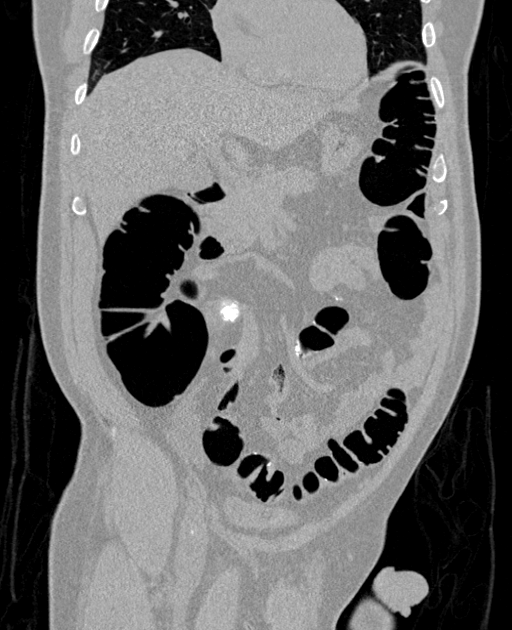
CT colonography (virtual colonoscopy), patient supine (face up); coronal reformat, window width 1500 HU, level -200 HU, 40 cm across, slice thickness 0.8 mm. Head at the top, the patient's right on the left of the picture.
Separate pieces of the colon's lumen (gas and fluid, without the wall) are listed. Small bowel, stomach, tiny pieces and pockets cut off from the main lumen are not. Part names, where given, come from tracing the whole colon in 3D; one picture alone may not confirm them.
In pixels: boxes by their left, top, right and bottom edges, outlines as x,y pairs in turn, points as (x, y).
Colon lumen: 16 pieces.
Right colic (hepatic) flexure running into the ascending colon, on the patient's right, at (l=99, t=195, r=198, b=307): 4.9 cm wide, no fluid. Ascending colon, on the patient's right, at (l=102, t=311, r=143, b=335): 1.7 cm wide, gas-filled, no fluid. Ascending colon, on the patient's right, at outline (175,300,200,312,207,333,204,354,180,393,165,404,146,405,126,387,107,345,145,324,144,338,159,324,170,333,166,306): 5.1 cm wide, gas only. Cecum, on the patient's right, at (l=182, t=282, r=195, b=296): 0.7 cm wide, gas-filled, no fluid. Sigmoid colon, near the midline, at (l=203, t=417, r=242, b=465): 2.8 cm wide, no fluid. Cecum, near the midline, at (l=220, t=306, r=238, b=321): 1.2 cm wide, fluid-filled, almost no gas, tagged bright, near 970 HU. Colon, near the midline, at (l=221, t=349, r=234, b=362): 0.7 cm wide, gas only. Sigmoid colon, near the midline, at outline (252,455,259,455,265,461,257,465,247,475,242,476,239,473,238,468,245,458): 1.1 cm wide, gas only. Sigmoid colon, near the midline, at outline (264,463,266,470,264,477,267,482,272,478,275,471,281,472,283,477,282,483,277,489,278,492,281,491,276,495,275,493,269,495,265,501,258,497,257,493,250,486,254,483,259,475,264,466): 1.3 cm wide, gas-filled, no fluid. Transverse colon, on the patient's left, at outline (327,307,339,307,347,313,347,321,335,333,331,332,328,334,333,343,320,349,311,348,311,351,307,354,296,354,293,348,296,344,302,342,300,333,304,329,311,326,321,332,323,331,322,329,325,329,316,323,315,319,318,313): 1.8 cm wide, about 10% fluid, tagged (220 HU), fluid at (l=293, t=344, r=310, b=353). Sigmoid colon, on the patient's left, at (l=303, t=472, r=318, b=491): 1.1 cm wide, gas only. Sigmoid colon, on the patient's left, at (l=315, t=457, r=337, b=480): 1.4 cm wide, gas-filled, no fluid. Sigmoid colon, on the patient's left, at outline (330,439,333,439,337,445,350,457,351,460,355,462,357,467,353,471,341,465,334,457,333,452,328,445): 0.9 cm wide, gas-filled, no fluid. Sigmoid colon near the descending colon, on the patient's left, at outline (390,389,397,389,403,393,404,400,401,402,405,406,406,421,402,430,396,431,398,435,395,442,391,446,389,444,385,446,388,451,386,454,378,449,376,452,381,458,366,464,344,445,344,440,350,433,358,430,368,445,373,443,364,426,368,418,377,419,375,412,379,409,390,416,397,416,395,411,381,405,383,398,396,399,388,394): 2.1 cm wide, gas-filled, no fluid. Left colic (splenic) flexure running into the transverse colon, on the patient's left, at outline (415,71,421,71,423,79,411,78,408,82,425,83,428,96,415,97,430,100,434,112,422,113,433,117,423,122,435,125,434,135,422,135,433,141,432,147,414,143,411,148,430,152,428,165,419,165,426,172,414,168,425,182,403,200,380,205,362,192,361,168,368,158,372,157,375,163,386,158,372,150,375,140,380,138,393,145,396,142,395,138,383,135,385,127,399,125,394,123,396,117,390,121,381,119,381,99,397,84,399,76): 3.5 cm wide, filled with gas. Descending colon, on the patient's left, at (l=378, t=216, r=431, b=299): 3.3 cm wide, gas-filled, no fluid.